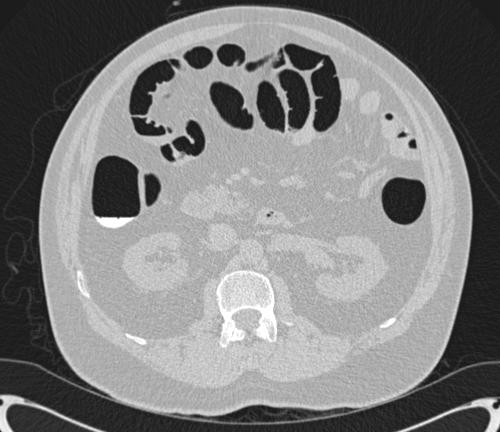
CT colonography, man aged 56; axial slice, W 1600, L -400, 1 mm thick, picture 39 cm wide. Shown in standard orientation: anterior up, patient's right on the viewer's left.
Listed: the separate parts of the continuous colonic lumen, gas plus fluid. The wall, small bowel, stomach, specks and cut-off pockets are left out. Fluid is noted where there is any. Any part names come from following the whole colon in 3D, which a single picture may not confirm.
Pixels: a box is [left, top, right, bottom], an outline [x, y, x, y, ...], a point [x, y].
The fluid lies against the posterior wall of the bowel, so the patient is supine (lying on the back).
Level: about 8 cm above the iliac crests. Colon lumen: 4 pieces.
1. Ascending colon near the right colic (hepatic) flexure, on the patient's right: [93, 156, 139, 227]; 3.6 cm wide; fluid fills about 10%, tagged (530 HU), up to 10 mm deep, fluid at [96, 215, 133, 227].
2. Ascending colon, on the patient's right: [145, 175, 159, 205]; 1.1 cm wide.
3. Transverse colon, near the midline: outline [219, 82, 232, 87, 240, 94, 242, 98, 240, 109, 245, 109, 247, 114, 252, 117, 250, 127, 242, 128, 234, 126, 222, 117, 212, 100, 210, 92, 211, 86]; 2.1 cm wide.
4. Descending colon, on the patient's left: [382, 178, 424, 223]; 3.2 cm wide.